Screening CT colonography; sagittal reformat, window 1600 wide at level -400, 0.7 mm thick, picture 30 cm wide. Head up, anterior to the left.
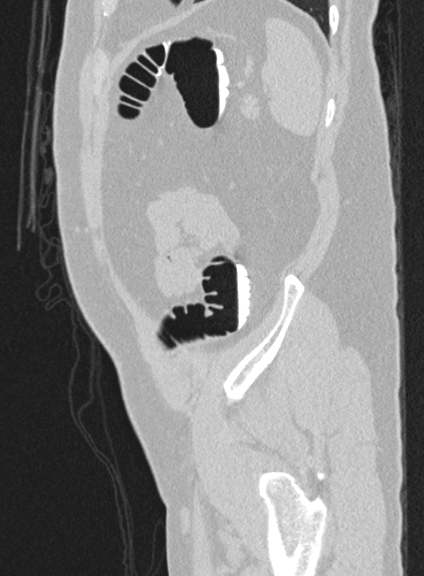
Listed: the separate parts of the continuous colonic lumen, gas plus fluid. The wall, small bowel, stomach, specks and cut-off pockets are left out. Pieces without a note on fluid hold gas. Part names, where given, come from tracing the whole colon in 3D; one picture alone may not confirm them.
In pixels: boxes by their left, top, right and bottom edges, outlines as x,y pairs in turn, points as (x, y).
The fluid lies against the back wall of the bowel, so the patient is supine (face up).
The plane lies 13 cm left of the midline. 7 separate pieces of colon lumen.
1. Transverse colon near the left colic (splenic) flexure: (l=119, t=105, r=138, b=117); 0.8 cm wide.
2. Left colic (splenic) flexure running into the transverse colon: outline (124,76,145,87,149,91,148,97,145,100,143,100,123,91,121,89,120,82,122,77); 1.0 cm wide.
3. Left colic (splenic) flexure: outline (131,63,136,63,147,71,155,79,154,83,150,86,142,82,140,79,129,74,126,70); 0.9 cm wide.
4. Left colic (splenic) flexure: (l=138, t=55, r=160, b=75); 0.5 cm wide.
5. Left colic (splenic) flexure: (l=146, t=45, r=164, b=65); 1.0 cm wide; gas, with bright residue at its wall.
6. Sigmoid-descending junction: outline (220,256,245,271,249,294,248,313,243,323,234,330,225,330,223,335,204,332,202,337,180,340,170,335,174,345,168,346,160,336,166,318,176,319,175,307,182,307,187,314,189,305,199,304,205,317,214,313,209,307,224,307,208,303,206,295,218,292,205,291,203,286,204,279,208,281,211,278,203,274,205,269,227,261,213,260); 2.3 cm wide; about 15% fluid, tagged bright, near 1170 HU, up to 11 mm deep, fluid at (l=234, t=266, r=249, b=327).
7. Descending colon running into the left colic (splenic) flexure: (l=166, t=38, r=228, b=127); 3.4 cm wide; about 15% fluid, tagged (990 HU), up to 10 mm deep, fluid at (l=214, t=49, r=228, b=114).